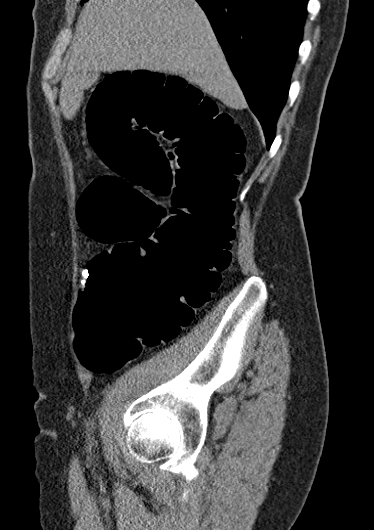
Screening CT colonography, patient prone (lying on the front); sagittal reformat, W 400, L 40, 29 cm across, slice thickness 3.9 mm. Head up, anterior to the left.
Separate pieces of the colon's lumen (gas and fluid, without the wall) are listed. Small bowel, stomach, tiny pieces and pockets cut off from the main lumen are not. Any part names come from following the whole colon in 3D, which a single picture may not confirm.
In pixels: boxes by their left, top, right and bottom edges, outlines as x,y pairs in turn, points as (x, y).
The plane lies 8 cm right of the midline. Colon lumen: 2 pieces.
Stretch from the transverse colon to the upper cecum or lowest ascending colon at outline (140,71,149,79,163,77,164,88,170,78,183,80,185,89,190,85,201,92,197,106,206,97,215,104,212,121,227,116,239,128,244,147,232,152,243,157,243,166,229,178,237,182,229,198,234,235,226,240,230,247,220,249,230,254,226,266,206,268,220,276,215,289,204,288,207,299,194,306,178,296,192,315,177,324,174,336,148,345,143,336,131,335,139,351,113,369,97,370,82,362,74,343,81,340,73,322,87,288,83,271,120,245,136,244,137,255,146,258,143,242,159,246,156,231,181,216,171,209,199,216,189,206,172,205,177,171,183,169,180,145,174,144,181,135,167,137,164,128,154,131,133,115,128,120,132,132,145,130,154,139,166,160,169,185,160,192,113,169,91,141,88,106,98,86,115,74,131,77): 6.3 cm wide, under 5% fluid, contrast-tagged, about 1560 HU, up to 5 mm deep, fluid at (l=83, t=270, r=89, b=277). Transverse colon at (l=77, t=177, r=159, b=241): 4.0 cm wide, gas-filled, no fluid.